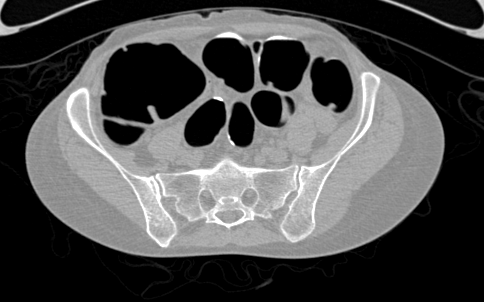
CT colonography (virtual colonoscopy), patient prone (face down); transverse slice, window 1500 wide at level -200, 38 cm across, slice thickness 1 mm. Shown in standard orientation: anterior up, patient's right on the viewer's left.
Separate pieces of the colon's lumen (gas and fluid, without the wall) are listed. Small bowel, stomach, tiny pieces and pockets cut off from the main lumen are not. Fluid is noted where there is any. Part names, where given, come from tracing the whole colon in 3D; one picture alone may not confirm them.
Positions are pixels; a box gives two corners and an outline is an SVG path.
Height: about 4 cm below the top of the iliac crests. 8 separate pieces of colon lumen.
Cecum, on the patient's right, at x1=102 y1=43 x2=204 y2=122: 4.7 cm wide. Cecum, on the patient's right, at outline M105 120L116 123L121 126H131L140 128L142 129V132L135 140L130 143H119L113 140L106 132L104 126Z: 1.4 cm wide. Sigmoid colon, near the midline, at x1=185 y1=97 x2=225 y2=145: 2.4 cm wide. Transverse colon, near the midline, at x1=203 y1=33 x2=253 y2=91: 3.0 cm wide, about 5% fluid, tagged (870 HU), up to 5 mm deep, fluid at x1=219 y1=33 x2=238 y2=39. Sigmoid colon, near the midline, at x1=229 y1=103 x2=253 y2=145: 1.9 cm wide. Sigmoid colon, on the patient's left, at x1=251 y1=91 x2=281 y2=126: 2.2 cm wide. Transverse colon, on the patient's left, at x1=260 y1=36 x2=308 y2=90: 3.5 cm wide, fluid fills about 5%, contrast-tagged, about 740 HU, up to 4 mm deep, fluid at x1=269 y1=36 x2=288 y2=40. Sigmoid-descending junction, on the patient's left, at x1=311 y1=58 x2=351 y2=111: 2.9 cm wide.
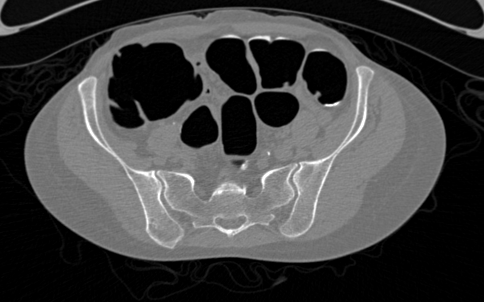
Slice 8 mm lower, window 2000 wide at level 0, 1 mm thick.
Colon lumen: 7 pieces.
Cecum, on the patient's right, at x1=108 y1=43 x2=201 y2=127: 4.9 cm wide. Sigmoid colon, near the midline, at x1=181 y1=106 x2=217 y2=146: 2.5 cm wide. Transverse colon, near the midline, at outline M224 35L236 36L243 43L244 56L255 79V89L252 93L233 89L207 61L206 53L209 47Z: 2.8 cm wide. Sigmoid colon, near the midline, at x1=222 y1=96 x2=255 y2=154: 2.6 cm wide. Transverse colon, on the patient's left, at x1=250 y1=37 x2=304 y2=87: 3.3 cm wide, gas, with bright residue at its wall. Sigmoid colon, on the patient's left, at x1=255 y1=92 x2=298 y2=126: 2.6 cm wide. Sigmoid-descending junction, on the patient's left, at x1=303 y1=52 x2=345 y2=103: 2.9 cm wide, gas-filled; some tagged residue lies along the wall.
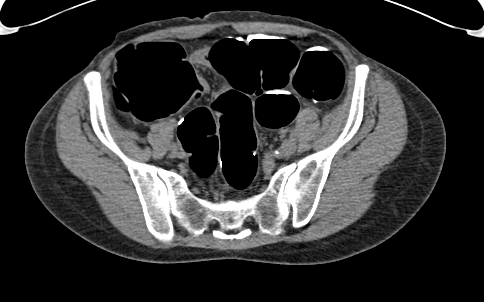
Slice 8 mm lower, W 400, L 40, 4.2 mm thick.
The open lumen of the colon shows in 7 places.
Cecum, on the patient's right, at x1=115 y1=43 x2=195 y2=119: 4.9 cm wide. Cecum, on the patient's right, at x1=116 y1=91 x2=126 y2=108: 0.5 cm wide. Sigmoid colon, near the midline, at outline M201 108L207 110L214 126L213 131H207L204 134V138L206 140L215 138L217 144L213 167L206 173L195 168L191 159L194 153L191 150H186L178 135L179 126L185 118L193 111Z: 2.1 cm wide. Transverse colon, near the midline, at x1=211 y1=36 x2=297 y2=92: 2.7 cm wide, under 5% fluid, contrast-tagged, about 950 HU, up to 4 mm deep, fluid at x1=249 y1=36 x2=258 y2=40. Sigmoid colon, near the midline, at x1=214 y1=91 x2=256 y2=186: 2.5 cm wide. Sigmoid colon, on the patient's left, at x1=256 y1=95 x2=297 y2=126: 2.5 cm wide, gas-filled; some tagged residue lies along the wall. Sigmoid-descending junction, on the patient's left, at x1=295 y1=47 x2=343 y2=99: 3.0 cm wide, under 5% fluid, contrast-tagged, about 910 HU, up to 4 mm deep, fluid at x1=312 y1=47 x2=324 y2=51.